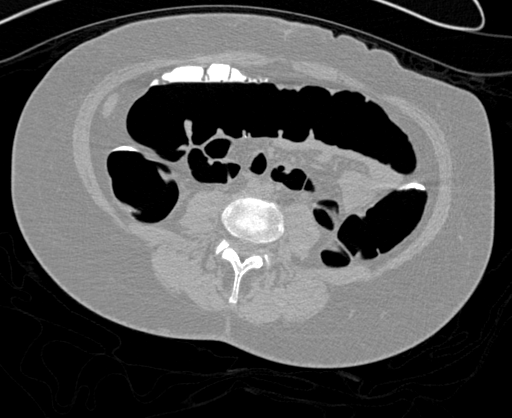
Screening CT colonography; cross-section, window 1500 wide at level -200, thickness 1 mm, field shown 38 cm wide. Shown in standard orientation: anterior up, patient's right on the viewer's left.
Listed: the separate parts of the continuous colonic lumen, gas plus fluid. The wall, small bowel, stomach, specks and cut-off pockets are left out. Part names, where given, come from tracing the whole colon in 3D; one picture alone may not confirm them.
Pixels: a box is [left, top, right, bottom], an outline [x, y, x, y, ...], a point [x, y].
Position: prone, as the fluid layers on the front side.
Height: about 3 cm above the iliac crests. Colon lumen: 3 pieces.
| Part | Side | Place | Width | Content |
| --- | --- | --- | --- | --- |
| cecum-ascending junction | on the patient's right | [107, 151, 177, 222] | 3.4 cm | gas-filled; some tagged residue lies along the wall |
| transverse colon | across the midline | outline [212, 64, 226, 64, 246, 77, 266, 79, 279, 91, 298, 92, 311, 86, 323, 88, 330, 96, 342, 91, 360, 94, 366, 103, 370, 101, 380, 107, 406, 135, 414, 154, 414, 168, 400, 172, 389, 162, 326, 143, 315, 138, 311, 127, 300, 141, 283, 137, 281, 128, 276, 136, 252, 136, 243, 128, 241, 136, 234, 137, 217, 127, 212, 135, 196, 144, 192, 140, 193, 122, 185, 118, 182, 125, 187, 144, 175, 149, 184, 153, 173, 161, 131, 136, 127, 128, 129, 111, 154, 80, 181, 66, 206, 70] | 4.6 cm | about 10% fluid, tagged bright, near 740 HU, up to 17 mm deep, fluid at [151, 64, 267, 86] |
| descending colon | on the patient's left | outline [411, 183, 422, 185, 426, 195, 415, 226, 384, 252, 376, 247, 377, 254, 373, 257, 363, 257, 360, 249, 353, 255, 338, 237, 345, 220, 351, 215, 361, 220, 383, 198, 398, 187] | 3.2 cm | 5% of it is fluid, tagged (740 HU), up to 7 mm deep, fluid at [397, 183, 424, 191] |